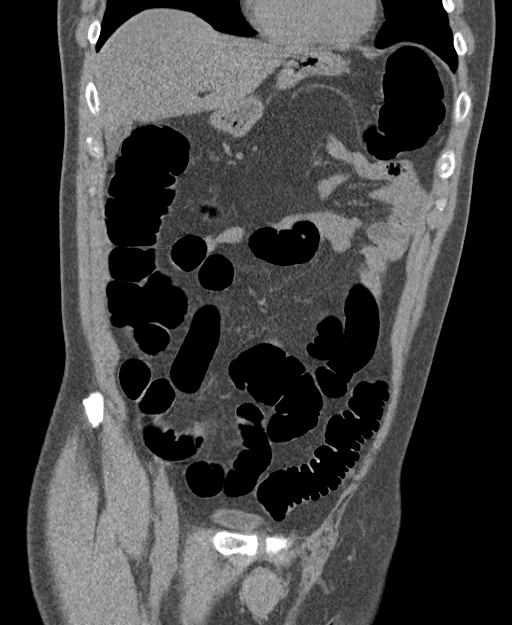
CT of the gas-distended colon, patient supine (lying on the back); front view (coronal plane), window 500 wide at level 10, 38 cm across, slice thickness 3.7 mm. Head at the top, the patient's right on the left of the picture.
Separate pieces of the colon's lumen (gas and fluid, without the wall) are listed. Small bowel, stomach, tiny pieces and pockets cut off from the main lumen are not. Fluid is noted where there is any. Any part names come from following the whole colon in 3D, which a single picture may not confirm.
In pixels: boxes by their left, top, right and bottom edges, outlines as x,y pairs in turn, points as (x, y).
The open lumen of the colon shows in 6 places.
| Part | Side | Place | Width |
| --- | --- | --- | --- |
| hepatic flexure running into the ascending colon | on the patient's right | outline (148,126,157,130,167,128,182,137,185,142,181,140,179,147,187,154,187,160,179,172,167,169,166,175,173,181,162,189,172,193,164,211,157,216,159,222,152,243,119,245,111,238,107,223,113,220,106,213,108,200,120,199,109,192,110,186,120,174,116,166,125,156,124,142,135,142,135,131) | 3.5 cm |
| cecum near the ascending colon | on the patient's right | outline (152,275,163,279,166,286,181,293,184,308,181,318,171,327,155,318,141,320,167,335,167,341,161,348,148,351,138,340,138,330,132,322,118,324,114,321,116,315,110,307,108,288,110,283,120,282,144,289,151,282) | 2.7 cm |
| ascending colon near the cecum | on the patient's right | (l=111, t=249, r=152, b=279) | 2.2 cm |
| sigmoid colon | near the midline | outline (261,345,279,349,284,360,297,361,303,369,298,376,307,374,319,394,315,424,287,439,276,439,270,433,276,415,290,415,276,407,285,394,281,393,271,404,258,400,248,389,249,381,245,378,239,387,231,373,235,361) | 3.2 cm |
| sigmoid colon | on the patient's left | outline (363,383,382,387,386,397,378,395,377,427,368,436,359,432,361,441,353,437,358,448,347,448,357,458,351,466,343,463,346,470,343,476,335,474,334,488,326,485,324,494,317,489,316,498,308,493,299,501,288,500,275,517,259,499,260,486,293,468,301,474,305,466,314,475,311,461,322,461,315,454,320,447,338,454,339,448,327,442,327,427,335,416,345,420,346,412,362,418,350,401) | 2.2 cm |
| splenic flexure running into the transverse colon | on the patient's left | outline (404,48,413,48,430,61,441,88,441,95,433,99,441,103,443,115,439,122,432,121,435,128,431,134,419,131,418,135,424,138,420,143,398,150,393,156,379,157,369,149,368,136,371,131,388,138,380,123,381,109,390,106,384,80,390,57) | 4.0 cm |